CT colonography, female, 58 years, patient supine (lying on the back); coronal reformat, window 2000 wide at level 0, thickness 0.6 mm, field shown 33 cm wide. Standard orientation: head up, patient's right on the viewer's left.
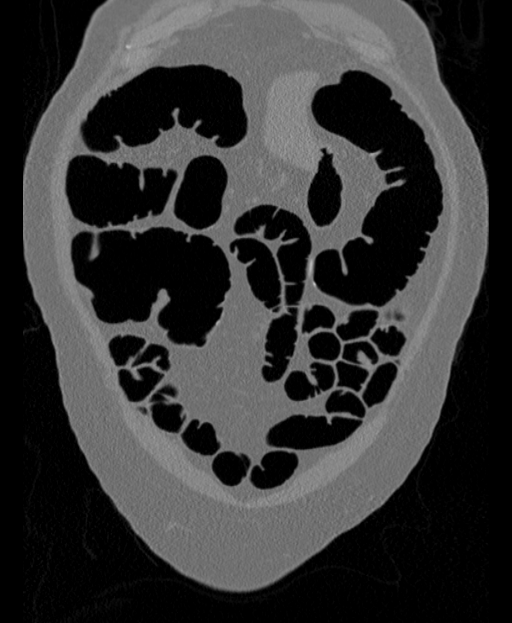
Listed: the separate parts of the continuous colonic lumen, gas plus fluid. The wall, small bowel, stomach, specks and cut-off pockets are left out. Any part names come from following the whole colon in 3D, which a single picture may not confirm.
Pixels: a box is [left, top, right, bottom], an outline [x, y, x, y, ...], a point [x, y].
5 separate pieces of colon lumen.
| Part | Side | Place | Width | Content |
| --- | --- | --- | --- | --- |
| colon | on the patient's right | [67, 155, 175, 226] | 3.8 cm | gas-filled, no fluid |
| colon | on the patient's right | [72, 227, 229, 346] | 4.5 cm | filled with gas |
| colon | on the patient's right | [82, 65, 246, 151] | 3.6 cm | gas-filled, no fluid |
| colon | on the patient's right | [175, 155, 226, 228] | 2.9 cm | gas only |
| colon | on the patient's left | outline [348, 72, 366, 73, 387, 86, 389, 99, 420, 128, 441, 186, 436, 226, 424, 231, 428, 241, 418, 248, 423, 257, 404, 276, 403, 288, 395, 288, 381, 305, 348, 302, 326, 293, 314, 279, 316, 258, 325, 250, 336, 250, 341, 273, 348, 274, 345, 245, 357, 238, 374, 242, 362, 231, 366, 216, 381, 192, 407, 180, 388, 183, 387, 174, 405, 167, 382, 169, 376, 159, 381, 148, 367, 151, 317, 121, 312, 110, 317, 91, 340, 84] | 4.1 cm | gas only |